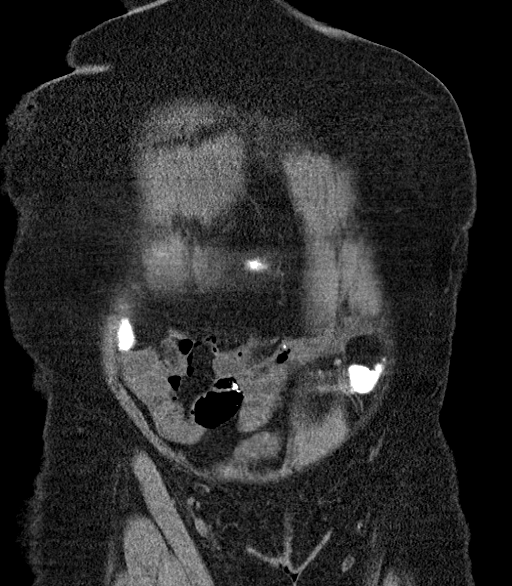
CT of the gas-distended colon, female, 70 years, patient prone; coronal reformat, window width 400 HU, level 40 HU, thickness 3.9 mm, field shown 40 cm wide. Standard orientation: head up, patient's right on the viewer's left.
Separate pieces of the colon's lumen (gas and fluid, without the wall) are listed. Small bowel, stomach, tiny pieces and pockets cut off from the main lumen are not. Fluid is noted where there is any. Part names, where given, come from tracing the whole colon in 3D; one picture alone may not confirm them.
Positions are pixels; a box gives two corners and an outline is an SVG path.
Colon lumen: 2 pieces.
1. Colonic loop, on the patient's right: x1=122 y1=327 x2=130 y2=346; 0.6 cm wide; filled with fluid, tagged (790 HU).
2. Colonic loop, on the patient's left: x1=351 y1=367 x2=376 y2=390; 1.6 cm wide; filled with fluid, tagged bright, near 940 HU.